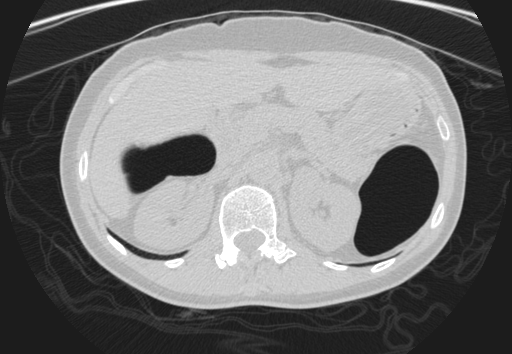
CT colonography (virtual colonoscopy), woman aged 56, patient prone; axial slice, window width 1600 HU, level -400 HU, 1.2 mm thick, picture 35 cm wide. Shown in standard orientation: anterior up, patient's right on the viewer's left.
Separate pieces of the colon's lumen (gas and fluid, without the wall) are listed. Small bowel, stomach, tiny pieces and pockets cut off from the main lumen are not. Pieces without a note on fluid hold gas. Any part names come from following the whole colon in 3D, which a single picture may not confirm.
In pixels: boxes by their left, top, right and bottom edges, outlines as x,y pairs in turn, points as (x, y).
The slice lies about 11 cm above the iliac crests. 2 separate pieces of colon lumen.
1. Right colic (hepatic) flexure, on the patient's right: outline (193,135,206,138,214,148,214,161,207,171,167,174,145,190,136,192,132,189,124,165,125,157,131,150,146,150); 2.6 cm wide.
2. Splenic flexure, on the patient's left: (l=354, t=146, r=437, b=255); 4.8 cm wide.